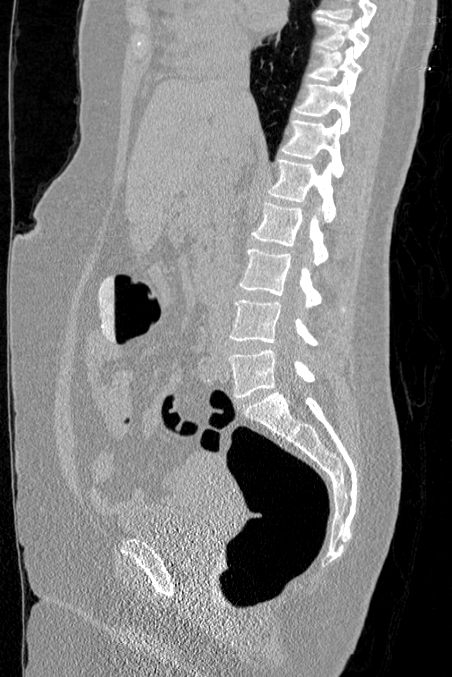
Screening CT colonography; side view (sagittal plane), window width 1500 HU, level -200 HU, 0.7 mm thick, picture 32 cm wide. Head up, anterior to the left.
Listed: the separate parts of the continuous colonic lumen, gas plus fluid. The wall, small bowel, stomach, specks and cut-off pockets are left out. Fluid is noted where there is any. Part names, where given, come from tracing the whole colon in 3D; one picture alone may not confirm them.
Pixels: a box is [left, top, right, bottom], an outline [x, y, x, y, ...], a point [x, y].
The fluid lies against the front wall of the bowel, so the patient is prone.
The plane lies 1 cm right of the midline. The open lumen of the colon shows in 2 places.
| Part | Place | Width | Content |
| --- | --- | --- | --- |
| transverse colon | [98, 276, 159, 343] | 3.6 cm | about 30% fluid, tagged (290 HU), up to 13 mm deep, fluid at [98, 276, 116, 341] |
| rectum near the sigmoid colon | outline [240, 426, 262, 435, 309, 466, 324, 483, 328, 499, 328, 515, 317, 555, 272, 598, 247, 606, 236, 606, 236, 602, 233, 605, 223, 593, 219, 578, 229, 568, 221, 569, 220, 560, 215, 557, 221, 552, 221, 544, 230, 543, 249, 519, 262, 516, 250, 510, 227, 463, 233, 432] | 4.9 cm | a little fluid, tagged bright, near 230 HU, up to 10 mm deep, fluid at [215, 544, 228, 569] |